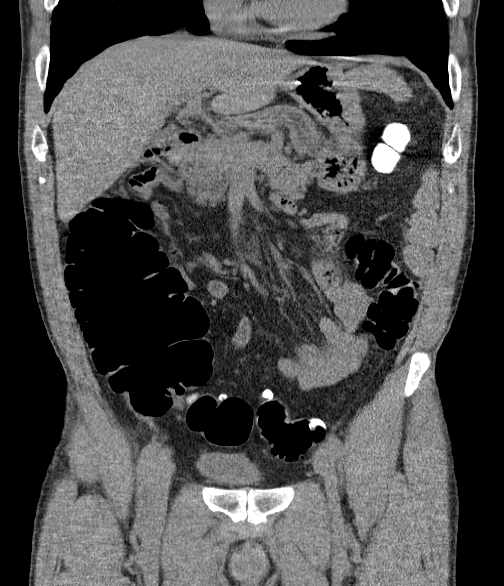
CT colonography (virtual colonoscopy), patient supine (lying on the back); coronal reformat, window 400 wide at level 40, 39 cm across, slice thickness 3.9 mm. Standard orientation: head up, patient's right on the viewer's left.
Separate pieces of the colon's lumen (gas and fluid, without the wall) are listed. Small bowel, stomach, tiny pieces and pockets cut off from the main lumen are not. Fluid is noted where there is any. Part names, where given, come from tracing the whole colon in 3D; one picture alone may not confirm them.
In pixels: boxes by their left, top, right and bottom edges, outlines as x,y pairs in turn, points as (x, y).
Colon lumen: 10 pieces.
1. Colonic loop, on the patient's right: outline (101,200,142,208,145,224,124,217,133,226,128,236,153,239,155,248,142,253,159,252,166,265,140,280,176,270,185,288,165,296,196,300,207,320,201,335,164,347,206,342,210,374,199,384,178,380,180,393,167,384,160,395,170,404,159,414,138,410,131,391,114,389,110,382,139,360,99,371,93,356,98,347,81,328,90,321,79,321,81,305,70,297,84,288,66,283,67,267,77,265,67,254,86,250,69,248,72,235,85,233,74,231,72,222,91,210,106,213,96,204); 6.3 cm wide.
2. Colonic loop, near the midline: (l=187, t=397, r=251, b=444); 3.0 cm wide.
3. Colonic loop, on the patient's left: outline (268,402,279,406,283,414,282,423,284,425,292,426,302,421,306,423,310,444,301,447,296,457,292,459,287,458,288,454,286,452,281,456,279,451,275,449,276,443,263,433,264,426,259,422,263,410,260,409,262,405); 2.1 cm wide.
4. Colonic loop, on the patient's left: (l=310, t=419, r=324, b=438); 1.0 cm wide; fluid fills about 70%, tagged (890 HU), fluid at (l=310, t=420, r=324, b=432).
5. Colonic loop, on the patient's left: (l=348, t=240, r=360, b=249); 0.6 cm wide.
6. Colonic loop, on the patient's left: outline (368,241,373,242,367,257,367,260,370,262,376,258,379,244,386,244,392,251,392,256,387,262,389,264,388,266,373,286,364,284,367,276,372,272,370,265,364,264,360,268,360,255,362,254,364,246); 1.2 cm wide.
7. Colonic loop, on the patient's left: outline (403,290,411,291,410,298,415,302,415,306,411,314,408,309,403,312,403,315,408,317,409,320,404,317,399,318,398,321,404,324,406,330,401,336,397,336,387,328,379,326,378,321,371,318,368,311,369,308,374,305,382,313,384,309,380,302,383,305,389,306,390,301,380,297,381,294,388,293,392,297,397,297); 1.5 cm wide.
8. Colonic loop, on the patient's left: outline (393,124,404,126,408,138,402,145,402,149,397,152,398,158,391,169,388,171,381,171,375,167,373,156,379,145,387,142,384,138,385,131); 1.8 cm wide; fluid-filled, almost no gas, tagged bright, near 1090 HU.
9. Colonic loop, on the patient's left: (l=374, t=329, r=392, b=347); 0.9 cm wide.
10. Colonic loop, on the patient's left: (l=390, t=278, r=407, b=286); 0.4 cm wide.